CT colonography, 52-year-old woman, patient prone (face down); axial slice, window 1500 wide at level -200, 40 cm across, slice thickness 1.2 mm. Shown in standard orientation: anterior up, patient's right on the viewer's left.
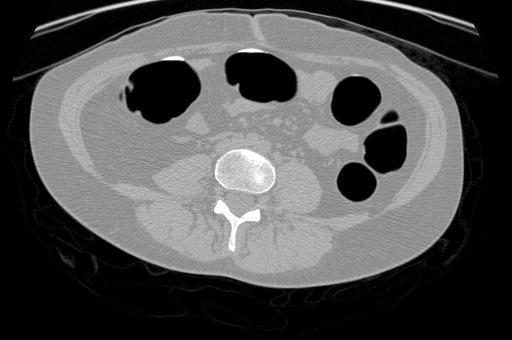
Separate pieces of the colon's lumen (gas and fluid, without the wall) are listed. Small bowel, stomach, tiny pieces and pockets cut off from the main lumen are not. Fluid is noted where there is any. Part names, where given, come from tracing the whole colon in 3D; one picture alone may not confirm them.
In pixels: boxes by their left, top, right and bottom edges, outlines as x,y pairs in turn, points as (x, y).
Height: about 1 cm above the iliac crests. Colon lumen: 6 pieces.
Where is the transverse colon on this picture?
Near the midline, (l=226, t=49, r=295, b=101), 3.7 cm wide; on the patient's left, (l=332, t=77, r=380, b=124), 3.4 cm wide; on the patient's left, (l=364, t=126, r=406, b=172), 3.1 cm wide; on the patient's left, (l=382, t=112, r=396, b=121), 0.6 cm wide.
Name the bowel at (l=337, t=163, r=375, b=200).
Descending colon, 2.7 cm wide.
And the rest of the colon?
Cecum-ascending junction, on the patient's right, (l=126, t=56, r=199, b=122), 4.4 cm wide, under 5% fluid, tagged (850 HU), up to 5 mm deep, fluid at (l=164, t=56, r=184, b=61).